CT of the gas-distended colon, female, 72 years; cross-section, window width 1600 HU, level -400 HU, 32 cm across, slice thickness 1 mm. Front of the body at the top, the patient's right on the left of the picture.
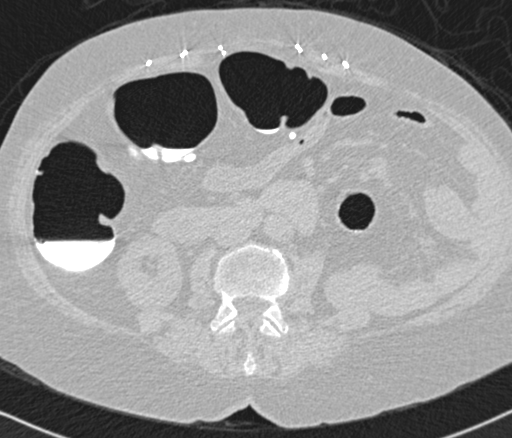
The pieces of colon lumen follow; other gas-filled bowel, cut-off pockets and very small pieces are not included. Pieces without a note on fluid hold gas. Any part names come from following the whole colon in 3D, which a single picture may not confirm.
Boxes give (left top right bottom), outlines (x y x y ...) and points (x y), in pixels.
Position: supine (lying on the back), as the fluid layers on the posterior side.
Level: about 5 cm above the iliac crests. 4 separate pieces of colon lumen.
1. Colonic loop, on the patient's right: (33 142 123 271); 4.3 cm wide; fluid fills about 20%, contrast-tagged, about 920 HU, up to 22 mm deep, fluid at (44 237 113 271).
2. Colonic loop, on the patient's right: (115 73 216 161); 5.1 cm wide; 10% of it is fluid, tagged bright, near 910 HU, up to 12 mm deep, fluid at (129 143 193 161).
3. Colonic loop, near the midline: (220 52 326 128); 3.8 cm wide; gas, with bright residue at its wall.
4. Colonic loop, on the patient's left: (339 194 373 228); 2.0 cm wide.